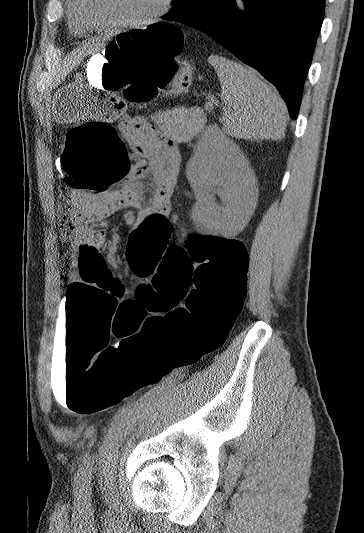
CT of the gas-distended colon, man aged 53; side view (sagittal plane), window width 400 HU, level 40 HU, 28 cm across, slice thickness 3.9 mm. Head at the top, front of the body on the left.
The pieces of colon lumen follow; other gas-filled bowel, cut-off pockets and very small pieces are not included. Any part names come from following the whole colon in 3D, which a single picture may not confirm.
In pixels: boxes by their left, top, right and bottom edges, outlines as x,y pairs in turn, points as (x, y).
Position: prone (lying on the front), as the fluid layers on the anterior side.
The plane lies 7 cm left of the midline. Colon lumen: 3 pieces.
1. Colonic loop: outline (204,238,239,242,247,258,245,294,223,341,192,361,171,366,156,381,139,386,98,410,81,412,63,406,54,394,51,375,60,304,69,288,75,283,83,284,116,301,105,345,90,356,83,369,87,372,109,347,115,350,123,340,140,333,148,319,164,319,180,309,192,313,187,300,198,289,196,270,211,261,209,257,199,260,194,253,193,245); 4.0 cm wide; fluid fills about 10%, tagged bright, near 920 HU, up to 13 mm deep, fluid at (l=51, t=297, r=67, b=406).
2. Colonic loop: (l=56, t=123, r=128, b=188); 4.4 cm wide; under 5% fluid, tagged bright, near 330 HU, up to 9 mm deep, fluid at (l=56, t=158, r=67, b=172).
3. Colonic loop: outline (156,24,177,29,182,43,178,53,170,59,172,68,163,85,156,83,149,97,136,100,127,97,126,90,134,85,130,81,108,88,89,81,87,67,91,58,108,49,111,43,121,52,120,34,126,34,135,46,130,32,144,31); 3.4 cm wide; 10% of it is fluid, contrast-tagged, about 860 HU, up to 19 mm deep, fluid at (l=87, t=50, r=110, b=88).